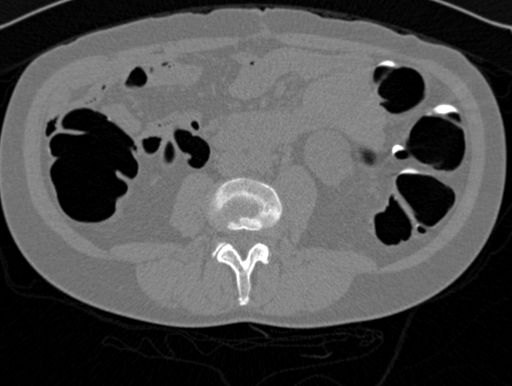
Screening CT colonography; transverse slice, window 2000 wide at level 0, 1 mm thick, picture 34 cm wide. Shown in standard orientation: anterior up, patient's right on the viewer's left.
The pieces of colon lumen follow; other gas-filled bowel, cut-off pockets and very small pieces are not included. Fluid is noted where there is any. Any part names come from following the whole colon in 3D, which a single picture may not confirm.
Boxes give (left top right bottom), outlines (x y x y ...) and points (x y), in pixels.
Patient prone (lying on the front): fluid settles along the front wall.
Level: about 4 cm above the top of the iliac crests. 5 separate pieces of colon lumen.
1. Ascending colon near the cecum, on the patient's right: (50 109 137 221); 4.0 cm wide.
2. Transverse colon, on the patient's left: (374 61 423 112); 2.5 cm wide; about 5% fluid, tagged bright, near 740 HU, up to 6 mm deep, fluid at (378 61 398 69).
3. Descending colon, on the patient's left: outline (391 197 408 219 410 232 406 239 401 238 396 243 388 244 381 240 377 235 375 217 386 210 390 204); 2.1 cm wide.
4. Transverse colon, on the patient's left: outline (440 104 449 104 457 110 458 120 448 113 442 114 440 118 462 131 464 148 459 163 452 169 446 169 436 167 440 166 441 161 423 162 410 152 406 157 397 157 396 153 409 150 407 144 417 122); 3.0 cm wide; about 10% fluid, tagged (1140 HU), up to 9 mm deep, fluid at (427 104 457 117).
5. Descending colon, on the patient's left: outline (405 169 417 170 421 172 422 176 435 179 453 193 453 202 445 213 431 225 425 224 416 217 417 213 398 188 397 179 401 171); 2.5 cm wide; about 5% fluid, contrast-tagged, about 680 HU, up to 5 mm deep, fluid at (401 169 421 175).